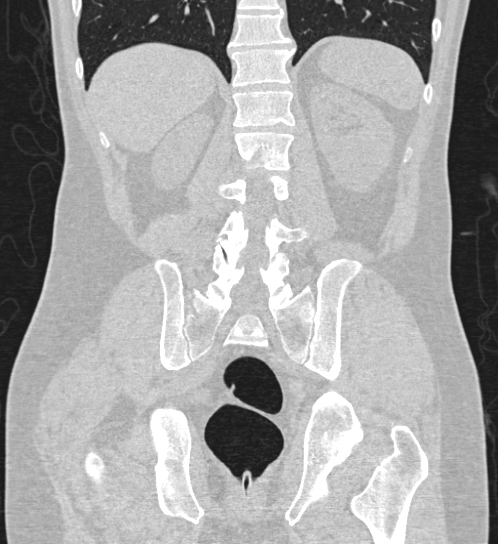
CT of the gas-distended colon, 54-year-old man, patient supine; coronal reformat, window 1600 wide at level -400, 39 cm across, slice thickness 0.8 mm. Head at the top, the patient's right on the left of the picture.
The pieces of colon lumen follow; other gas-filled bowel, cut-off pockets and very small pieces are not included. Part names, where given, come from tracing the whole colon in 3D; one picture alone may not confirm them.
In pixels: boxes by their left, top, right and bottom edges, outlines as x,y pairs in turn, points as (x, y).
Colon lumen: 2 pieces.
| Part | Side | Place | Width | Content |
| --- | --- | --- | --- | --- |
| rectum | near the midline | (l=205, t=405, r=282, b=477) | 4.7 cm | filled with gas |
| colonic loop | near the midline | (l=224, t=357, r=281, b=413) | 3.2 cm | gas only |